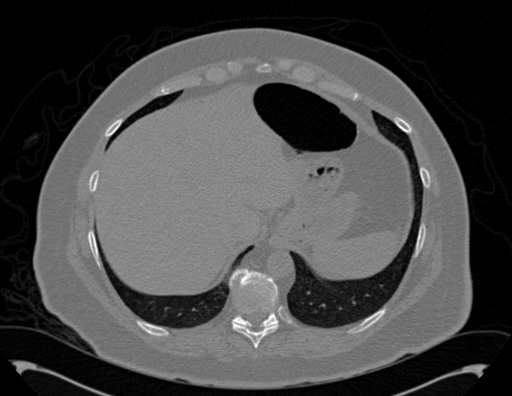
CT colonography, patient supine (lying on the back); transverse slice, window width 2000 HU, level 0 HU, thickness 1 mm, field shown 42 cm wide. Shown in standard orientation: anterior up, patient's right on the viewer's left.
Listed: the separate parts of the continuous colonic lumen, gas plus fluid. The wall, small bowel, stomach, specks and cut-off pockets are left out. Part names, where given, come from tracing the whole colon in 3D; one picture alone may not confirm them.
Positions are pixels; a box gives two corners and an outline is an SVG path.
Level: about 19 cm above the iliac crests. One piece of colon lumen.
1. Splenic flexure running into the transverse colon, on the patient's left: x1=254 y1=83 x2=355 y2=150; 4.6 cm wide; no fluid.